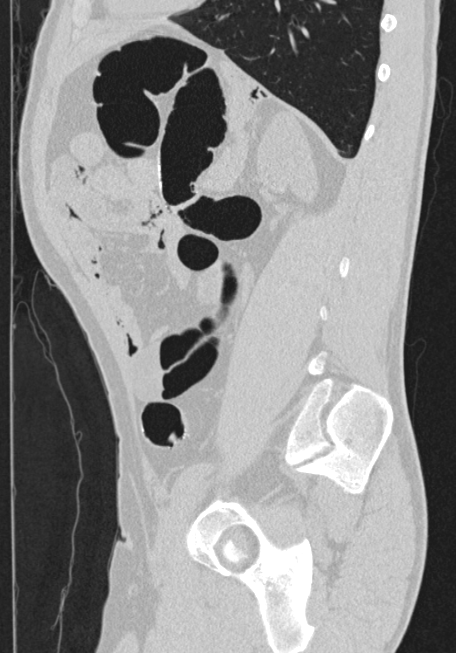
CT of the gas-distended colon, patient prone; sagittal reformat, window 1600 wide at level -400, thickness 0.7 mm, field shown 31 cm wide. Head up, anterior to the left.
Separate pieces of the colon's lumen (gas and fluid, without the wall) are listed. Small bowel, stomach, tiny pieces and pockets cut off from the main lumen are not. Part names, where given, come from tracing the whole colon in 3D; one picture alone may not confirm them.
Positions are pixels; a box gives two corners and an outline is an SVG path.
The plane lies 5 cm left of the midline. Colon lumen: 4 pieces.
1. Splenic flexure running into the transverse colon: outline M155 37L187 43L204 51L206 58L189 72L185 61L179 79L166 91L154 94L142 89L157 111V135L148 145L123 142L142 151L126 157L111 148L100 127L97 109L103 103L95 100L93 85L102 74L99 64L105 56L120 51L128 43Z; 3.6 cm wide; filled with gas.
2. Sigmoid colon: x1=142 y1=403 x2=182 y2=446; 2.3 cm wide; no fluid.
3. Descending colon near the splenic flexure: outline M204 69L213 71L223 98V138L217 145L206 147L212 153L211 160L188 184L192 196L169 204L158 185L157 153L161 151L178 91L186 86L189 77Z; 3.5 cm wide; under 5% fluid, contrast-tagged, about 230 HU, up to 4 mm deep, fluid at x1=157 y1=152 x2=162 y2=189.
4. Descending colon: x1=179 y1=195 x2=260 y2=239; 2.8 cm wide; no fluid.